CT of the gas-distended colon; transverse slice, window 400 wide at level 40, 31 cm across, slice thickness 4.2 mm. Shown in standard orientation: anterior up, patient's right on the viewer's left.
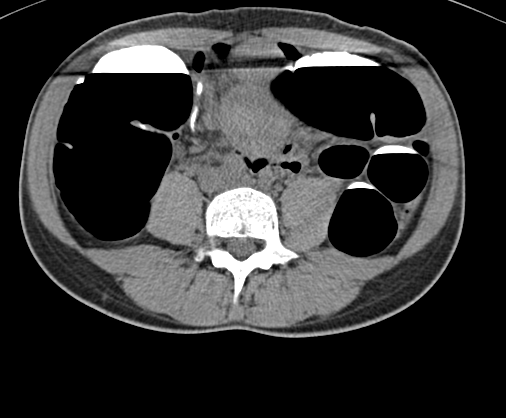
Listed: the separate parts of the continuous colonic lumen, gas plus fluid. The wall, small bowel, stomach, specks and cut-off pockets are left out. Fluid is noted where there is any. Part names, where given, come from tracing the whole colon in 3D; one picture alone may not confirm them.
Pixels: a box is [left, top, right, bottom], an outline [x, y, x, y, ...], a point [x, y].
Patient prone (face down): fluid settles along the front wall.
The slice lies about 2 cm above the iliac crests. The open lumen of the colon shows in 5 places.
1. Colon, on the patient's right: [55, 46, 190, 238]; 5.4 cm wide; about 10% fluid, contrast-tagged, about 1000 HU, up to 18 mm deep, fluid at [92, 46, 186, 75].
2. Colon, on the patient's left: [284, 52, 423, 138]; 4.7 cm wide; fluid fills about 10%, contrast-tagged, about 780 HU, up to 13 mm deep, fluid at [289, 52, 380, 72].
3. Colon, on the patient's left: [320, 147, 367, 176]; 1.8 cm wide.
4. Colon, on the patient's left: [329, 189, 395, 254]; 3.7 cm wide; gas-filled; some tagged residue lies along the wall.
5. Colon, on the patient's left: [369, 146, 426, 201]; 3.0 cm wide; fluid fills about 10%, contrast-tagged, about 970 HU, up to 6 mm deep, fluid at [376, 146, 414, 155].
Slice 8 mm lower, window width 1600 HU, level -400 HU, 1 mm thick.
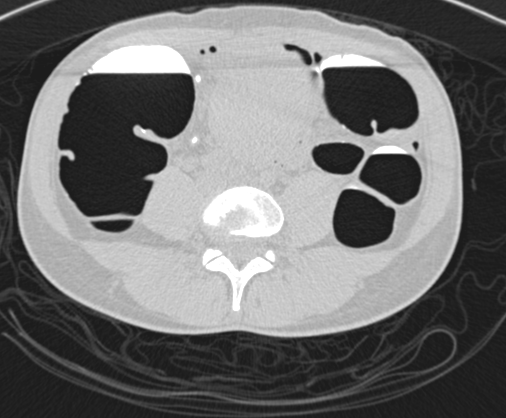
Colon lumen: 6 pieces.
1. Colon, on the patient's right: [59, 45, 193, 215]; 4.9 cm wide; fluid fills about 15%, tagged bright, near 1010 HU, up to 19 mm deep, fluid at [88, 45, 189, 75].
2. Colon, on the patient's right: [93, 220, 131, 231]; 0.6 cm wide.
3. Colon, on the patient's left: [313, 143, 363, 173]; 1.8 cm wide.
4. Colon, on the patient's left: [316, 54, 417, 134]; 4.0 cm wide; 10% of it is fluid, tagged bright, near 800 HU, up to 10 mm deep, fluid at [317, 54, 383, 70].
5. Colon, on the patient's left: [334, 190, 394, 246]; 3.2 cm wide.
6. Colon, on the patient's left: [360, 146, 420, 203]; 2.9 cm wide; fluid fills about 10%, tagged bright, near 910 HU, up to 6 mm deep, fluid at [372, 146, 407, 155].
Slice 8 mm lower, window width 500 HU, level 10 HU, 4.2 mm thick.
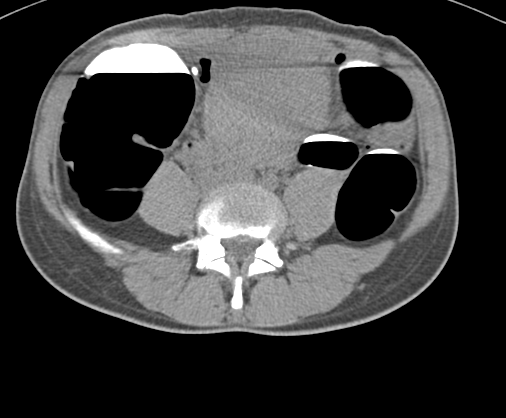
The open lumen of the colon shows in 4 places.
1. Colon, on the patient's right: outline [133, 44, 171, 50, 189, 71, 193, 97, 183, 124, 168, 144, 159, 145, 136, 130, 130, 134, 132, 144, 160, 154, 159, 162, 143, 183, 108, 185, 85, 193, 138, 195, 136, 205, 127, 215, 110, 218, 82, 201, 85, 192, 72, 177, 77, 172, 76, 162, 65, 158, 62, 152, 63, 127, 71, 123, 65, 115, 79, 81, 92, 79, 87, 71, 96, 57]; 5.4 cm wide; 15% of it is fluid, tagged bright, near 1020 HU, up to 21 mm deep, fluid at [87, 44, 189, 77].
2. Colon, on the patient's left: [300, 135, 356, 167]; 1.9 cm wide; fluid fills about 15%, tagged (940 HU), up to 6 mm deep, fluid at [305, 135, 339, 143].
3. Colon, on the patient's left: [337, 149, 413, 237]; 3.5 cm wide; under 5% fluid, tagged (710 HU), up to 4 mm deep, fluid at [369, 149, 396, 154].
4. Colon, on the patient's left: [344, 62, 409, 124]; 3.1 cm wide; about 5% fluid, contrast-tagged, about 540 HU, up to 5 mm deep, fluid at [346, 62, 374, 69].